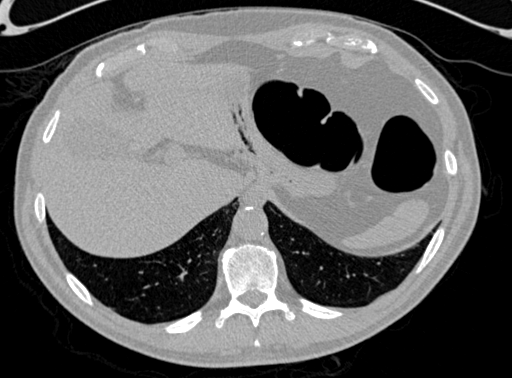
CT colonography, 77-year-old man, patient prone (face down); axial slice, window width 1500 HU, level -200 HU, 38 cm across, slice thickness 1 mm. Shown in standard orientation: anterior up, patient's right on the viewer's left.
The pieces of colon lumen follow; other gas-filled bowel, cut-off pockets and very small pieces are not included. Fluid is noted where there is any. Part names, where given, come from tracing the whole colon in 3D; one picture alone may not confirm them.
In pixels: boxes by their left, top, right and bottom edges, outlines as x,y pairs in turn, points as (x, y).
Level: about 21 cm above the iliac crests. Colon lumen: 2 pieces.
1. Loop of colon, on the patient's left: (l=253, t=81, r=362, b=171); 4.1 cm wide.
2. Loop of colon, on the patient's left: (l=372, t=116, r=435, b=191); 4.4 cm wide.